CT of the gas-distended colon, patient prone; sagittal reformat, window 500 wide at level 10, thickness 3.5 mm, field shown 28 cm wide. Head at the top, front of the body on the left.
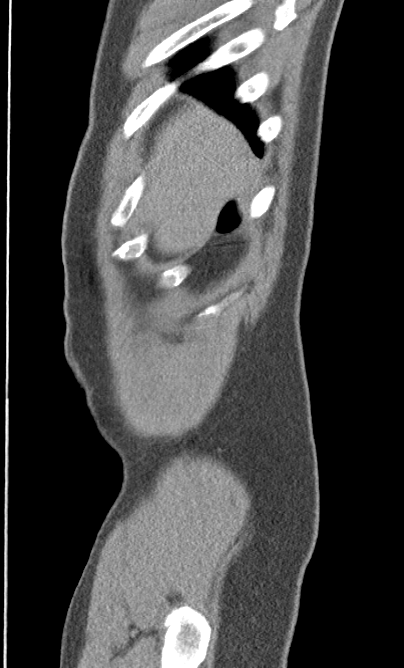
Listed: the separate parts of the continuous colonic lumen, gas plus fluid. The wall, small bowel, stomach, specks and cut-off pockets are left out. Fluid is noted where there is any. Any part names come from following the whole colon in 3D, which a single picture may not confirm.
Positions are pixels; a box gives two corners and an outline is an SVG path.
The plane lies 14 cm right of the midline. The open lumen of the colon shows in one place.
Ascending colon near the hepatic flexure at x1=220 y1=205 x2=232 y2=228: 0.7 cm wide.